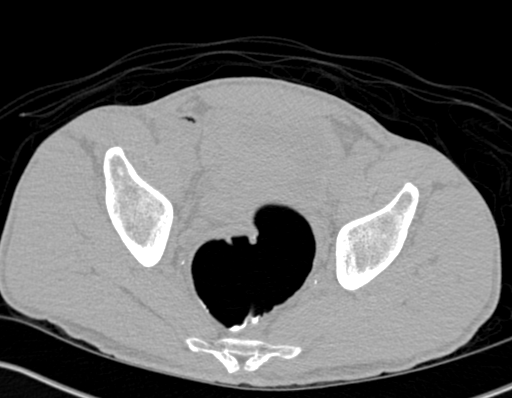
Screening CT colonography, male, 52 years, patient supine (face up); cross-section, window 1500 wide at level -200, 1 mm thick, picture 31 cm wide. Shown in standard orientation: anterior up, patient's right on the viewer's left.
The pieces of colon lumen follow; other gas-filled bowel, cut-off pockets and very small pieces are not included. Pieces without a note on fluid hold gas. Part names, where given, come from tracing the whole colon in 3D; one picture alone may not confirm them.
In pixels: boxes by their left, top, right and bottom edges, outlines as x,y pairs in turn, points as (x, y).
Height: about 10 cm below the iliac crests. The open lumen of the colon shows in one place.
1. Rectum near the sigmoid colon, near the midline: outline (267,206,285,207,306,221,314,240,310,270,301,285,282,302,255,315,251,305,241,323,226,326,210,312,196,290,194,257,204,244,214,240,232,245,232,238,244,236,249,244,256,244,259,230,255,217); 4.2 cm wide; gas, with bright residue at its wall.